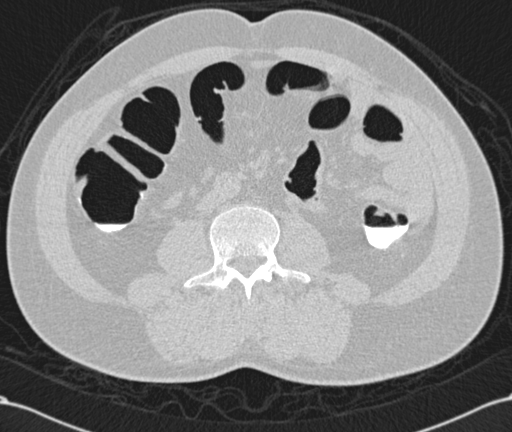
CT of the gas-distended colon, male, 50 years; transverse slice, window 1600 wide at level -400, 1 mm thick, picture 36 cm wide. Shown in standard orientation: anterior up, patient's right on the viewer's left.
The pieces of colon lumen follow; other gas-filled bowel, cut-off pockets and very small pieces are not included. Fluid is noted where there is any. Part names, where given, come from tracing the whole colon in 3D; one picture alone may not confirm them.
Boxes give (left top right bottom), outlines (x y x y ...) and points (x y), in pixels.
Patient supine: fluid settles along the posterior wall.
Level: about 4 cm above the top of the iliac crests. The open lumen of the colon shows in 4 places.
1. Cecum-ascending junction, on the patient's right: outline (90 149 95 153 104 153 146 186 137 190 132 217 121 228 109 231 99 228 83 206 82 195 88 183 88 174 78 176 76 172 81 157); 3.6 cm wide; about 5% fluid, tagged bright, near 720 HU, up to 7 mm deep, fluid at (96 222 126 231).
2. Cecum near the ascending colon, on the patient's right: outline (113 136 128 140 156 156 163 164 160 172 154 177 145 175 138 167 109 143); 1.5 cm wide.
3. Cecum, on the patient's right: (122 87 179 153); 2.9 cm wide.
4. Descending colon, on the patient's left: outline (372 206 375 207 372 212 373 216 384 217 387 214 394 226 400 224 398 218 399 215 404 216 406 219 407 226 404 232 384 248 372 245 367 236 365 229 365 211); 2.0 cm wide; fluid fills about 65%, contrast-tagged, about 1200 HU, up to 18 mm deep, fluid at (365 223 407 248).
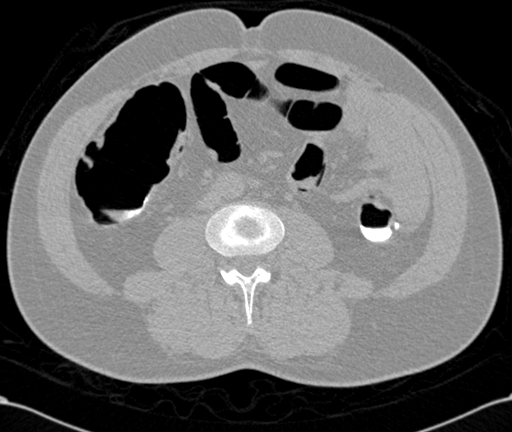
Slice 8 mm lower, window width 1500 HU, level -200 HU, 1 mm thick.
2 separate pieces of colon lumen.
1. Cecum near the ascending colon, on the patient's right: outline (165 82 176 87 185 112 184 128 177 130 165 159 168 171 150 185 137 214 122 219 114 212 116 208 103 207 99 211 110 221 98 221 77 188 79 161 91 169 94 160 86 154 87 146 94 142 100 150 106 131 126 102 140 89); 4.5 cm wide; under 5% fluid, contrast-tagged, about 390 HU, up to 10 mm deep, fluid at (114 206 143 219).
2. Descending colon, on the patient's left: (361 204 390 241); 1.9 cm wide; about 45% fluid, tagged bright, near 1160 HU, up to 13 mm deep, fluid at (361 224 390 241).
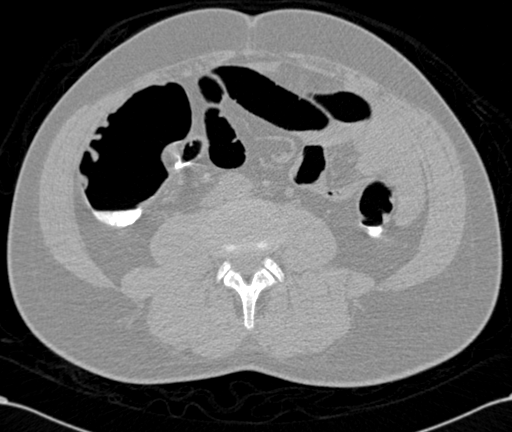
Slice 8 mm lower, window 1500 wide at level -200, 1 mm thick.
2 separate pieces of colon lumen.
1. Cecum near the ascending colon, on the patient's right: outline (168 83 175 83 184 91 190 110 188 131 183 138 162 148 159 159 167 175 151 195 134 205 139 210 135 220 120 226 109 224 97 217 86 194 89 179 80 169 84 153 88 152 96 162 99 153 90 144 102 138 96 132 110 124 109 115 135 93); 4.5 cm wide; about 5% fluid, tagged bright, near 860 HU, up to 13 mm deep, fluid at (94 208 139 226).
2. Descending colon, on the patient's left: (360 183 391 236); 1.9 cm wide; 15% of it is fluid, contrast-tagged, about 760 HU, up to 9 mm deep, fluid at (363 224 381 236).